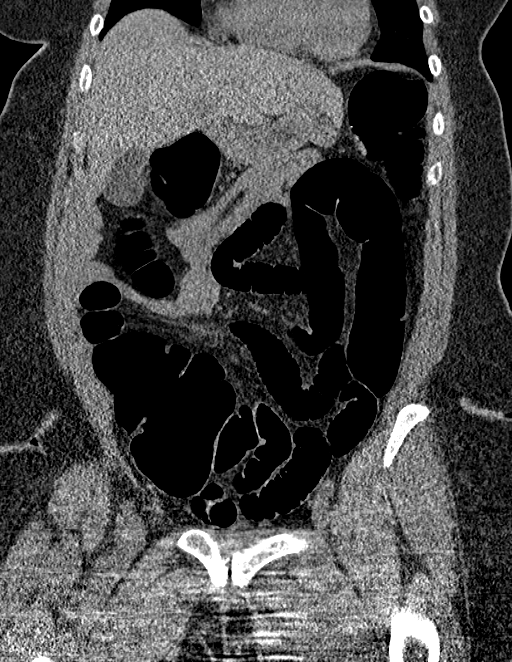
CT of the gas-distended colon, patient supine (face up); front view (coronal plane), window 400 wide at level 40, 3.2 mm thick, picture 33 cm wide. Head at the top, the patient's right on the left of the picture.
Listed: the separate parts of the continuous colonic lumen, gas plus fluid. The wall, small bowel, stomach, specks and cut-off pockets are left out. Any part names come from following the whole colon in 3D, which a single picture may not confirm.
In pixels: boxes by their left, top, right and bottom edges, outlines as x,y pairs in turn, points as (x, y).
8 separate pieces of colon lumen.
1. Colon, on the patient's right: outline (130,335,160,340,166,357,173,347,187,350,177,381,196,355,213,358,223,374,218,382,227,383,234,394,231,411,212,437,207,474,192,493,171,494,140,468,132,443,144,434,151,416,147,412,128,430,117,420,117,393,97,373,93,358,96,349); 4.5 cm wide; gas only.
2. Colon, on the patient's right: (l=124, t=235, r=146, b=253); 1.0 cm wide; no fluid.
3. Colon, on the patient's right: (l=126, t=251, r=152, b=269); 0.7 cm wide; gas-filled, no fluid.
4. Colon, on the patient's right: (l=133, t=261, r=171, b=294); 1.9 cm wide; gas only.
5. Colon, on the patient's right: outline (190,134,201,134,208,139,217,149,218,162,210,185,188,191,204,195,202,204,196,208,177,206,178,210,188,211,188,214,178,215,170,208,173,205,166,193,156,190,154,175,165,190,169,182,151,164,151,157,159,149,169,148); 3.2 cm wide; gas-filled, no fluid.
6. Colon, on the patient's left: outline (334,160,356,162,378,177,391,193,399,220,404,286,402,313,397,315,402,324,400,353,393,380,379,396,355,375,349,362,359,276,365,245,371,239,367,236,357,240,347,233,338,216,338,195,332,210,323,213,306,201,298,202,322,220,321,228,333,246,342,291,339,323,333,336,311,353,299,339,301,332,309,337,315,332,310,300,313,280,305,267,292,191,312,168); 3.5 cm wide; gas only.
7. Colon, on the patient's left: (l=349, t=72, r=426, b=156); 3.8 cm wide; gas-filled, no fluid.
8. Colon, on the patient's left: (l=390, t=141, r=420, b=192); 1.6 cm wide; filled with gas.